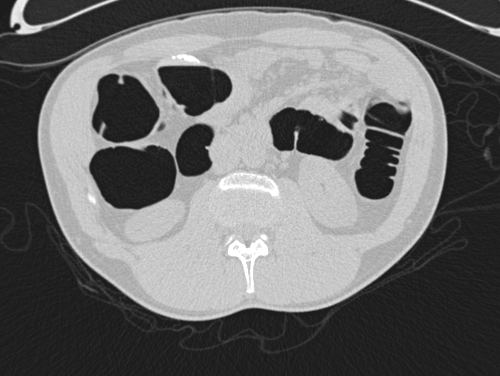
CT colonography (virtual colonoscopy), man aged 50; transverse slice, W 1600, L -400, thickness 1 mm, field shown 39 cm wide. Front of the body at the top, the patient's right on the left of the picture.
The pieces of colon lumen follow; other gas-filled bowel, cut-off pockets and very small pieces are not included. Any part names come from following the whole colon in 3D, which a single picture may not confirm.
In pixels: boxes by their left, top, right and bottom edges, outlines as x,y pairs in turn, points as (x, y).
Patient prone (face down): fluid settles along the anterior wall.
Level: about 6 cm above the iliac crests. The open lumen of the colon shows in 5 places.
Ascending colon, on the patient's right, at (l=90, t=146, r=175, b=208): 4.6 cm wide, no fluid. Transverse colon, on the patient's right, at (l=93, t=74, r=158, b=141): 4.2 cm wide, filled with gas. Transverse colon, on the patient's right, at outline (181,54,198,59,211,71,224,73,231,85,229,94,223,100,214,101,199,114,187,113,187,106,177,102,159,74,160,64,164,59): 3.5 cm wide, fluid fills about 15%, near 180 HU, up to 11 mm deep, fluid at (l=160, t=54, r=205, b=67). Descending colon, on the patient's left, at outline (367,130,381,132,402,140,400,148,386,146,398,152,398,154,391,154,397,162,386,163,394,167,395,172,388,176,392,180,390,191,379,198,362,195,355,178,356,172,362,167,361,161,365,156,365,151,369,148,366,143,371,141,365,136): 2.5 cm wide, no fluid. Descending colon, on the patient's left, at outline (380,103,391,105,401,115,410,113,410,122,403,134,366,123,365,115,367,114,372,119,376,121,379,120,367,111,371,107): 1.6 cm wide, filled with gas.